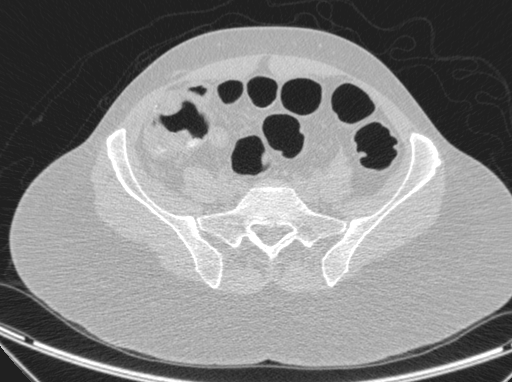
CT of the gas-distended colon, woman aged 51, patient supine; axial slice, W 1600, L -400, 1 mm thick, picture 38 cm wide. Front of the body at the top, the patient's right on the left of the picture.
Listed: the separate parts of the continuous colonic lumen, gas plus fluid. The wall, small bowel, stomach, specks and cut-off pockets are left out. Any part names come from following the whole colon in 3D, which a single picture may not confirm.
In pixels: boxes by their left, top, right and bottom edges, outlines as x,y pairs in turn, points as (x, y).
Level: about 4 cm below the iliac crests. 6 separate pieces of colon lumen.
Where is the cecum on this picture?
On the patient's right, outline (184,103,190,103,194,107,197,114,202,118,206,129,202,135,197,136,186,127,177,129,175,131,170,130,162,121,162,117,172,116,179,112,185,106), 1.5 cm wide, no fluid.
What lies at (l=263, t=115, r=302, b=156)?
Sigmoid colon, 2.5 cm wide, gas only.
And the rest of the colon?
Sigmoid colon, near the midline, (l=232, t=136, r=263, b=173), 2.0 cm wide, filled with gas.
Sigmoid colon, on the patient's left, (l=281, t=79, r=320, b=114), 2.6 cm wide, gas only.
Sigmoid colon, on the patient's left, (l=332, t=84, r=373, b=122), 2.5 cm wide, no fluid.
Junction of the sigmoid and descending colon, on the patient's left, (l=355, t=123, r=396, b=168), 2.2 cm wide, gas only.
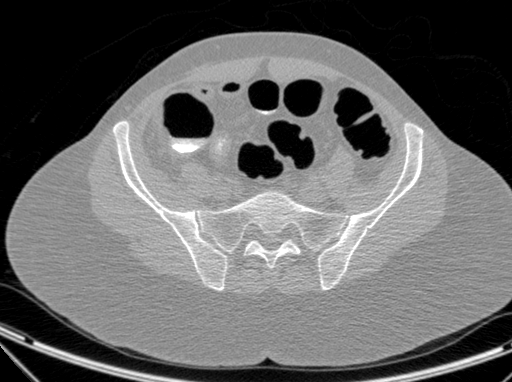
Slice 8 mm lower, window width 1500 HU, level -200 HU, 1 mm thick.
Colon lumen: 5 pieces.
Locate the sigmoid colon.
Near the midline, (l=239, t=143, r=281, b=177), 2.1 cm wide, gas only; near the midline, outline (279,121,297,126,299,128,298,138,301,141,308,138,311,142,313,156,306,166,297,167,293,157,280,152,270,138,269,127), 1.9 cm wide, gas-filled, no fluid; on the patient's left, (l=284, t=80, r=321, b=115), 2.5 cm wide, gas-filled, no fluid.
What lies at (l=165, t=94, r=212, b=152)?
Cecum, 3.2 cm wide, fluid fills about 25%, contrast-tagged, about 500 HU, up to 14 mm deep, fluid at (l=169, t=134, r=208, b=152).
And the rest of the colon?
Junction of the sigmoid and descending colon, on the patient's left, outline (347,88,365,96,371,106,370,110,362,113,348,126,356,126,377,115,380,126,389,137,387,150,382,155,373,154,364,157,364,150,353,146,344,134,346,128,338,123,339,115,335,111,335,106,341,91), 2.2 cm wide, gas-filled, no fluid.
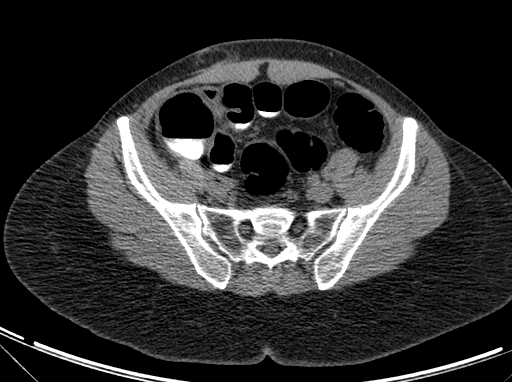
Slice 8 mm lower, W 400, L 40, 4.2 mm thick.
The open lumen of the colon shows in 5 places.
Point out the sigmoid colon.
Near the midline, (l=243, t=145, r=287, b=190), 1.9 cm wide, filled with gas; on the patient's left, outline (299,133,305,135,306,146,308,148,314,149,316,142,321,145,324,154,316,167,313,164,310,164,307,169,300,170,295,166,284,148,281,137,285,134,290,137,294,137), 1.6 cm wide, gas only; on the patient's left, (l=286, t=82, r=328, b=115), 2.4 cm wide, gas-filled, no fluid.
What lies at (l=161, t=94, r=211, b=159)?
Cecum, 3.4 cm wide, 30% of it is fluid, contrast-tagged, about 1170 HU, up to 19 mm deep, fluid at (l=164, t=135, r=206, b=159).
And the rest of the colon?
Junction of the sigmoid and descending colon, on the patient's left, (l=335, t=95, r=382, b=150), 2.6 cm wide, gas-filled, no fluid.